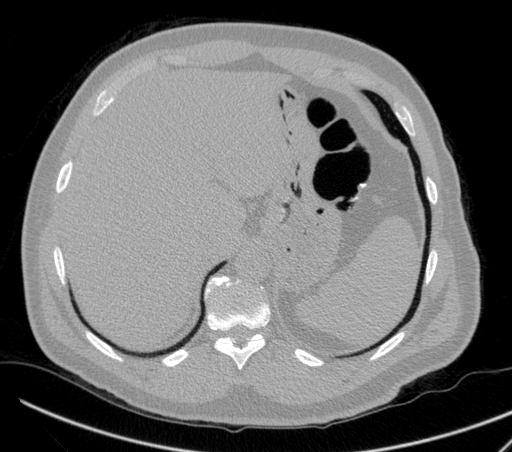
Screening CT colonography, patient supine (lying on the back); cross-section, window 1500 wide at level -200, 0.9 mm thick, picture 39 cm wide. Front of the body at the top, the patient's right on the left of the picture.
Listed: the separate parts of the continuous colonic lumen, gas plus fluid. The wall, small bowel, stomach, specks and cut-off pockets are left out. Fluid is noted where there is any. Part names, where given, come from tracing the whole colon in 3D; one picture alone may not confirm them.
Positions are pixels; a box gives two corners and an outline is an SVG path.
Height: about 16 cm above the top of the iliac crests. 3 separate pieces of colon lumen.
| Part | Side | Place | Width |
| --- | --- | --- | --- |
| transverse colon | on the patient's left | x1=308 y1=99 x2=334 y2=127 | 1.8 cm |
| transverse colon near the left colic (splenic) flexure | on the patient's left | outline M357 147L367 154L368 173L366 178L356 185V191L346 200L349 204L343 209L338 205L345 199L344 195L340 194L328 199L315 189V171L319 161L326 155L347 153Z | 3.2 cm |
| transverse colon | on the patient's left | outline M341 119L346 121L348 127L355 137L353 140L341 148L332 150L326 149L321 143V135L330 126Z | 1.9 cm |